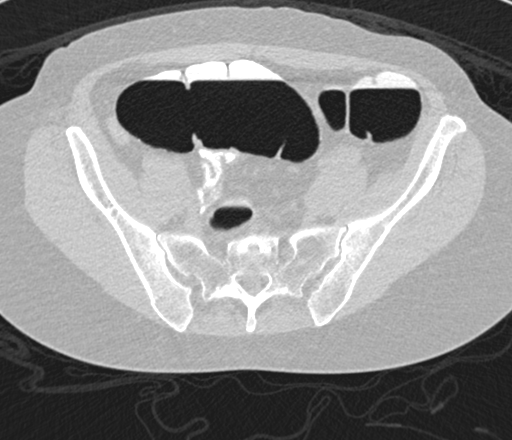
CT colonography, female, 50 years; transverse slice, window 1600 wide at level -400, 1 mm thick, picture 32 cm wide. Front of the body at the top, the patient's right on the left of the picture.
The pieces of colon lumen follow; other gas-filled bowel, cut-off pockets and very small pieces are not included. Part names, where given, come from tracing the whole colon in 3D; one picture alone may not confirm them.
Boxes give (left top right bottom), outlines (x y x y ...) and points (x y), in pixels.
Patient prone (face down): fluid settles along the front wall.
The slice lies about 6 cm below the iliac crests. Colon lumen: 4 pieces.
Transverse colon, across the midline, at (116 60 318 161): 5.3 cm wide, fluid fills about 15%, contrast-tagged, about 700 HU, up to 15 mm deep, fluid at (144 60 282 83). Sigmoid colon near the rectum, near the midline, at (212 200 251 227): 1.5 cm wide, about 25% fluid, near 120 HU, up to 6 mm deep, fluid at (223 200 249 209). Sigmoid colon, on the patient's left, at (319 86 344 129): 1.5 cm wide, fluid fills about 5%, up to 3 mm deep, fluid at (326 86 338 90). Sigmoid colon, on the patient's left, at (350 71 420 141): 4.0 cm wide, fluid fills about 20%, contrast-tagged, about 350 HU, up to 13 mm deep, fluid at (352 71 419 91).